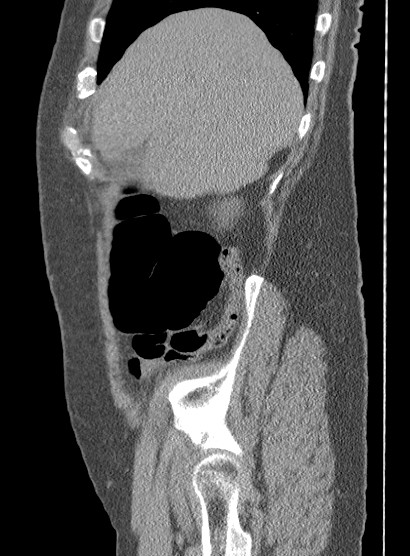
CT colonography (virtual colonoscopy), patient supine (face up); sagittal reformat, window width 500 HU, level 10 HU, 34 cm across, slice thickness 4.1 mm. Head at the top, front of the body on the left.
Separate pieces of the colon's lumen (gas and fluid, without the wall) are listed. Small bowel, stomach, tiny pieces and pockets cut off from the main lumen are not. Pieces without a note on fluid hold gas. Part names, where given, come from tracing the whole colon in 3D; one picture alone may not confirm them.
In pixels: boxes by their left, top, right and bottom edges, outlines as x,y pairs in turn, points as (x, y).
The plane lies 11 cm right of the midline. The open lumen of the colon shows in 2 places.
1. Stretch from the ascending colon to the cecum: (l=110, t=216, r=221, b=332); 5.0 cm wide.
2. Ascending colon: (l=119, t=196, r=156, b=216); 1.5 cm wide.